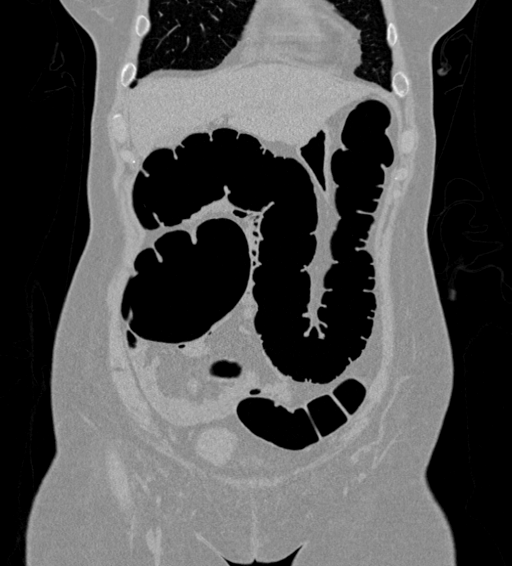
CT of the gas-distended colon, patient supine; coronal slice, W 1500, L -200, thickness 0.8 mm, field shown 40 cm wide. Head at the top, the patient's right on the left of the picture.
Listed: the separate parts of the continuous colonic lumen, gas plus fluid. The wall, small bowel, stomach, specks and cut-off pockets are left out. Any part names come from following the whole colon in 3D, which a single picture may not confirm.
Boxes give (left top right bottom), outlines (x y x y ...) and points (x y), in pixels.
The open lumen of the colon shows in 6 places.
Cecum, on the patient's right, at (122 218 249 342): 6.4 cm wide, gas only. Transverse colon, across the midline, at outline (368 100 387 108 383 133 392 149 391 163 379 164 383 180 375 185 382 189 371 200 377 203 374 210 355 210 373 219 365 239 358 238 364 245 353 248 371 258 373 275 367 278 373 287 362 290 374 297 373 315 366 316 372 320 370 333 359 337 365 341 359 355 348 356 330 381 295 380 273 363 255 327 253 274 262 264 261 222 275 202 244 209 229 200 231 190 224 184 221 198 178 223 165 225 153 211 158 225 148 228 134 208 135 181 139 172 150 175 143 163 153 151 170 149 177 160 175 149 183 148 188 136 205 133 211 142 218 129 234 130 236 139 249 135 262 155 268 150 273 158 301 165 312 184 317 217 308 233 315 238 314 253 299 269 309 277 301 313 309 320 302 336 315 328 323 340 320 324 326 329 328 324 318 310 327 307 323 295 333 290 324 279 339 262 331 240 342 218 331 161 338 149 349 149 342 141 347 118): 4.6 cm wide, gas-filled, no fluid. Sigmoid colon, near the midline, at (212 361 240 377): 1.2 cm wide, filled with gas. Sigmoid colon, near the midline, at outline (248 398 268 399 275 407 281 406 290 413 303 409 317 440 293 449 255 434 239 418 237 411 239 403): 2.8 cm wide, no fluid. Sigmoid colon, on the patient's left, at outline (325 395 329 396 336 404 346 420 334 430 322 435 310 414 308 403): 2.3 cm wide, filled with gas. Sigmoid colon, on the patient's left, at outline (348 380 354 380 364 388 364 395 362 400 351 414 333 392 341 384): 2.0 cm wide, gas only.